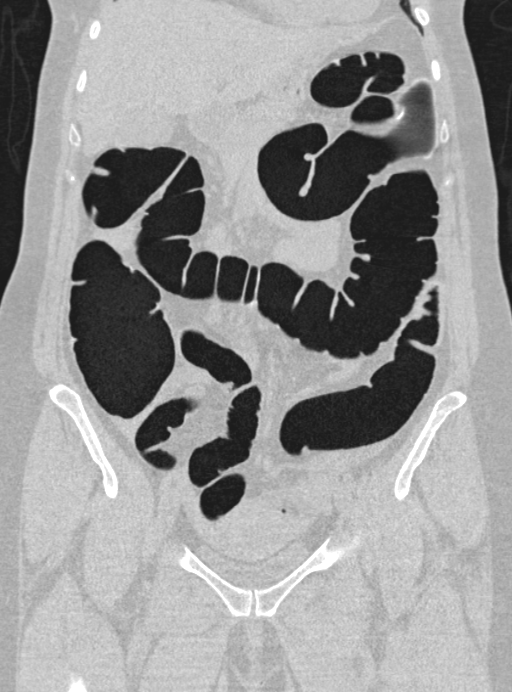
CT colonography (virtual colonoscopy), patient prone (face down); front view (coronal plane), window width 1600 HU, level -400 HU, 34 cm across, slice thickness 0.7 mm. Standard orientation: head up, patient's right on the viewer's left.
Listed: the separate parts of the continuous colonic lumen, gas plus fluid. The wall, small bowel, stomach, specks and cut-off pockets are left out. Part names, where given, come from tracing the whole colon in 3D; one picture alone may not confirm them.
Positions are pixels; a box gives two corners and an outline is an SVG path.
The open lumen of the colon shows in 10 places.
Colon, on the patient's right, at x1=70 y1=241 x2=173 y2=417: 6.0 cm wide, gas only. Colon, on the patient's right, at outline M160 147L173 148L184 156L124 222L114 226L98 225V209L92 205L88 212L83 197L91 174L108 176L111 173L96 166L97 159L110 150L124 153L128 148L151 151Z: 3.2 cm wide, gas-filled, no fluid. Colon, on the patient's right, at outline M190 157L198 164L202 185L184 192H202L200 224L192 234H172L161 240L188 241L190 253L181 269L182 289L195 255H215L213 288L206 297H187L166 290L144 267L138 254L142 220L149 214L146 210L163 198Z: 2.9 cm wide, no fluid. Colon, near the midline, at x1=217 y1=257 x2=247 y2=299: 1.7 cm wide, no fluid. Colon, near the midline, at x1=245 y1=266 x2=256 y2=301: 0.5 cm wide, filled with gas. Colon, on the patient's left, at outline M419 79L432 86L439 128L437 144L429 156H397L377 172L368 173V183L351 205L328 218L292 217L271 201L261 183L258 164L261 150L274 136L308 124H319L325 131L326 143L316 152L307 151L302 156L310 163L297 195L305 197L315 175L316 159L346 131L376 139L395 132L404 110L401 99Z: 3.4 cm wide, a trace of fluid. Colon, on the patient's left, at outline M417 171L431 182L437 213L430 215L436 219L434 233L415 240L433 242L435 269L420 280L410 309L386 340L370 353L339 357L305 346L261 312V270L271 263L302 280L292 310L313 281L333 291L330 321L339 293L353 308L344 290L349 277L360 278L352 261L368 263L371 255L354 248L366 240L352 236V216L392 175Z: 4.3 cm wide, no fluid. Colon, on the patient's left, at outline M432 291L436 292L434 343L415 338L406 341L432 356L434 365L426 391L402 425L387 437L355 447L315 449L304 444L298 453H289L280 439L287 413L304 400L363 386L371 388L374 373L395 360L398 339L409 322L432 314L424 305L431 301Z: 3.7 cm wide, gas-filled, no fluid. Colon, on the patient's left, at outline M367 52H372L377 60L381 54L398 57L403 67L402 83L391 91L368 90L377 77L372 74L364 80L360 93L350 104L329 106L313 98L312 81L321 71L331 64L339 67L343 58L353 55L359 56L361 66L366 67L364 55Z: 2.6 cm wide, no fluid. Colon, on the patient's left, at x1=352 y1=96 x2=392 y2=122: 1.6 cm wide, gas-filled, no fluid.